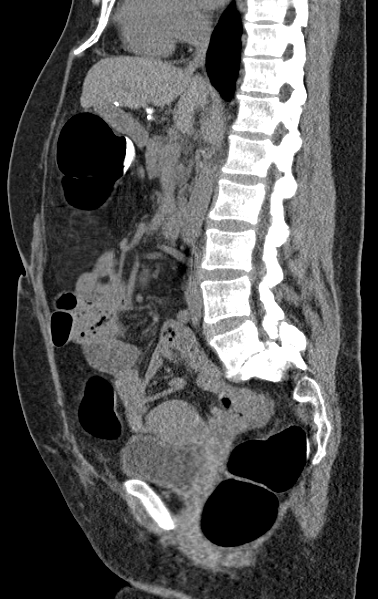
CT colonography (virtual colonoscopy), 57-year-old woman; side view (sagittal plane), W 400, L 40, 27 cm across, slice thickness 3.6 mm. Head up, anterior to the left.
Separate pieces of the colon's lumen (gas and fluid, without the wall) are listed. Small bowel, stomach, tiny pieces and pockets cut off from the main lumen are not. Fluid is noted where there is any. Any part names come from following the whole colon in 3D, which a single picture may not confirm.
Positions are pixels; a box gives two corners and an outline is an SVG path.
Position: supine (face up), as the fluid layers on the posterior side.
The plane lies in the midline. The open lumen of the colon shows in 5 places.
1. Transverse colon: x1=58 y1=114 x2=133 y2=176; 3.9 cm wide; about 10% fluid, tagged bright, near 390 HU, up to 11 mm deep, fluid at x1=119 y1=138 x2=133 y2=171.
2. Transverse colon: x1=64 y1=178 x2=109 y2=207; 1.7 cm wide.
3. Sigmoid colon: x1=81 y1=381 x2=117 y2=435; 2.3 cm wide.
4. Rectum: x1=204 y1=482 x2=276 y2=545; 4.2 cm wide.
5. Rectum near the sigmoid colon: outline M290 428H296L307 438L309 452L289 486L275 489L253 477L231 471L232 457L238 447L248 442H268Z; 3.3 cm wide; under 5% fluid, tagged bright, near 220 HU, up to 4 mm deep, fluid at x1=305 y1=438 x2=309 y2=457.